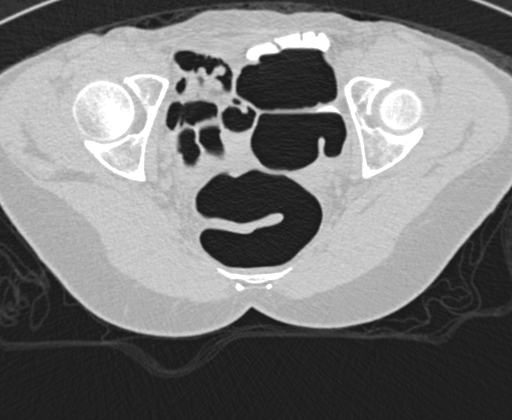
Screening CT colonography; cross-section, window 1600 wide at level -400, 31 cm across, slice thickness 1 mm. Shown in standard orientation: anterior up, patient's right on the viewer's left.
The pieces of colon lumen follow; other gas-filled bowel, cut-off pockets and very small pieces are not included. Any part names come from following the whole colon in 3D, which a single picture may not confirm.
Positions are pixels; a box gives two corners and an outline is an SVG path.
The fluid lies against the front wall of the bowel, so the patient is prone (face down).
The slice lies about 11 cm below the top of the iliac crests. Colon lumen: 3 pieces.
1. Rectum near the sigmoid colon, across the midline: x1=197 y1=171 x2=321 y2=266; 2.8 cm wide; filled with gas.
2. Transverse colon, near the midline: x1=237 y1=34 x2=335 y2=108; 4.0 cm wide; 15% of it is fluid, tagged bright, near 680 HU, up to 14 mm deep, fluid at x1=258 y1=34 x2=325 y2=56.
3. Sigmoid colon, on the patient's left: x1=252 y1=106 x2=345 y2=169; 3.2 cm wide; under 5% fluid, contrast-tagged, about 580 HU, up to 5 mm deep, fluid at x1=320 y1=106 x2=338 y2=114.
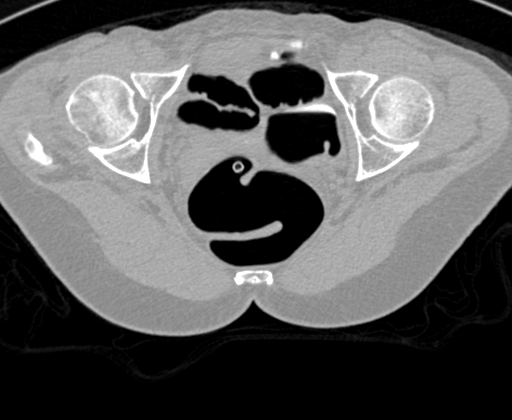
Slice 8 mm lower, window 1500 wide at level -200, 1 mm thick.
3 separate pieces of colon lumen.
1. Rectum near the sigmoid colon, across the midline: outline M231 158H243L251 165L238 178L242 186H247L259 172H273L299 180L318 197L323 212L319 224L285 258L234 264L219 257L210 245L213 241L243 242L269 237L283 228L278 219L242 231L205 230L192 220L189 198L193 190L214 167Z; 3.4 cm wide; filled with gas.
2. Transverse colon, near the midline: x1=250 y1=65 x2=323 y2=107; 2.1 cm wide; gas only.
3. Sigmoid colon, on the patient's left: x1=267 y1=104 x2=339 y2=161; 2.8 cm wide; about 5% fluid, tagged (630 HU), up to 7 mm deep, fluid at x1=311 y1=104 x2=333 y2=115.
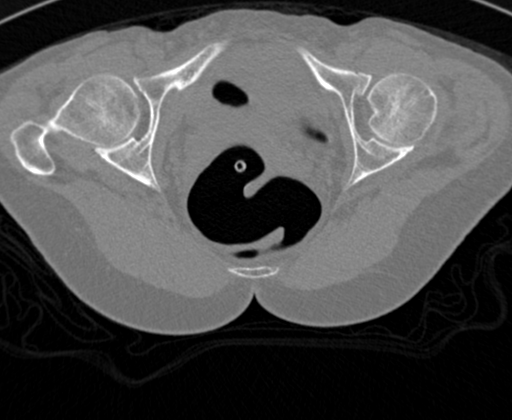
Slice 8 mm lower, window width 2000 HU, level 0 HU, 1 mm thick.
One piece of colon lumen.
1. Rectum near the sigmoid colon, across the midline: outline M236 147L252 150L263 164L262 171L242 187L246 199L278 177L297 181L315 195L320 205L319 216L299 240L282 245L285 228L279 225L251 241L225 243L209 238L193 222L188 198L197 179L218 156Z; 3.4 cm wide; gas only.